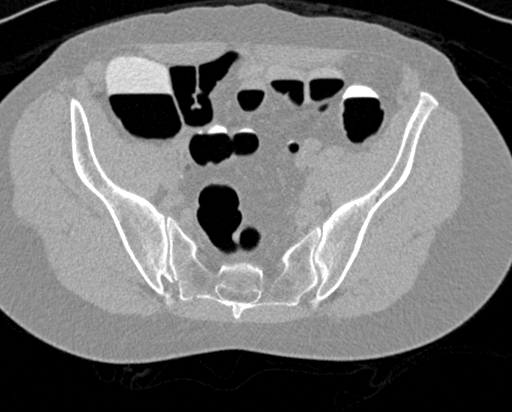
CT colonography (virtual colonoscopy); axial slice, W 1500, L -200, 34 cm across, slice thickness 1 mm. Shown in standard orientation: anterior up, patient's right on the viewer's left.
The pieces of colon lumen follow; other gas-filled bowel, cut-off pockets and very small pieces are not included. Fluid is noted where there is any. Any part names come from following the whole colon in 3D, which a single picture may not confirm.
Positions are pixels; a box gives two corners and an outline is an SVG path.
Patient prone (lying on the front): fluid settles along the front wall.
Level: about 8 cm below the iliac crests. Colon lumen: 5 pieces.
1. Cecum, on the patient's right: x1=107 y1=63 x2=180 y2=137; 4.0 cm wide; about 45% fluid, tagged (320 HU), up to 22 mm deep, fluid at x1=107 y1=63 x2=171 y2=95.
2. Sigmoid colon, near the midline: x1=190 y1=126 x2=257 y2=164; 2.1 cm wide; about 15% fluid, tagged bright, near 820 HU, up to 6 mm deep, fluid at x1=207 y1=126 x2=227 y2=134 and x1=235 y1=128 x2=252 y2=134.
3. Sigmoid colon, near the midline: x1=197 y1=186 x2=240 y2=251; 2.6 cm wide.
4. Rectosigmoid region, near the midline: x1=240 y1=229 x2=258 y2=248; 1.1 cm wide.
5. Sigmoid colon near the descending colon, on the patient's left: x1=343 y1=86 x2=382 y2=141; 2.5 cm wide; about 20% fluid, tagged (940 HU), up to 9 mm deep, fluid at x1=344 y1=86 x2=377 y2=99.